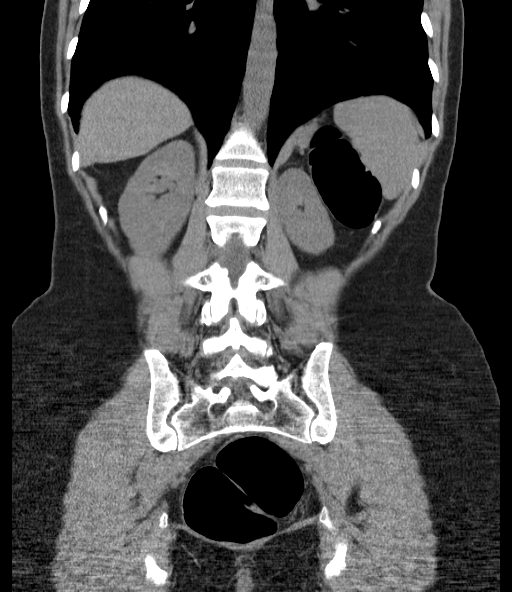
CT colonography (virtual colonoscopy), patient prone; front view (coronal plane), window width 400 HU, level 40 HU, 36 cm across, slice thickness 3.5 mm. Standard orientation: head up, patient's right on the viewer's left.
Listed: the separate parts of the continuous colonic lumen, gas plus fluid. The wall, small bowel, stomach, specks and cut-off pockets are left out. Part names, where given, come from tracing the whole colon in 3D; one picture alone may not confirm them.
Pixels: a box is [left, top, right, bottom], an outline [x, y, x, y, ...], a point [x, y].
The open lumen of the colon shows in 4 places.
Rectum, near the midline, at outline [204, 468, 214, 468, 223, 475, 247, 499, 248, 503, 242, 503, 243, 509, 272, 522, 274, 530, 242, 541, 208, 536, 189, 525, 185, 517, 186, 492, 193, 477]: 4.0 cm wide, filled with gas. Upper rectum or lowest sigmoid colon, near the midline, at outline [245, 439, 259, 439, 274, 445, 297, 468, 302, 489, 287, 512, 275, 514, 264, 509, 217, 464, 220, 452]: 3.7 cm wide, gas only. Descending colon, on the patient's left, at [311, 141, 379, 226]: 3.5 cm wide, no fluid. Descending colon running into the left colic (splenic) flexure, on the patient's left, at [313, 129, 337, 144]: 0.8 cm wide, filled with gas.